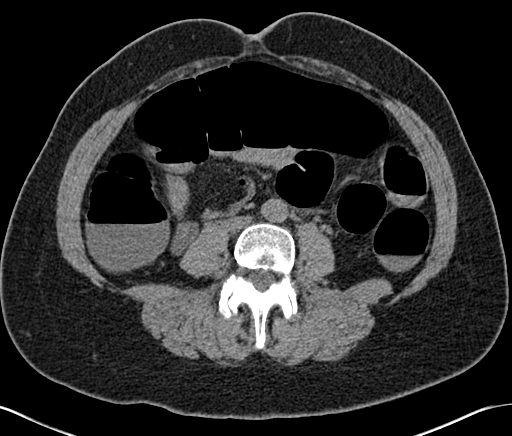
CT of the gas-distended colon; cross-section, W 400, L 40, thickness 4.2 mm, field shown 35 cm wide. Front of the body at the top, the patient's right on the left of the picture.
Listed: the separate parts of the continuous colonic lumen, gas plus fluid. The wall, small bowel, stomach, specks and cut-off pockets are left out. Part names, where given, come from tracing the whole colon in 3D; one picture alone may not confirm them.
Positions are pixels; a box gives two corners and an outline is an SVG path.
The fluid lies against the back wall of the bowel, so the patient is supine (lying on the back).
Height: about 3 cm above the top of the iliac crests. 7 separate pieces of colon lumen.
| Part | Side | Place | Width | Content |
| --- | --- | --- | --- | --- |
| ascending colon | on the patient's right | x1=85 y1=174 x2=168 y2=274 | 4.9 cm | 55% of it is fluid, untagged (30 HU), up to 38 mm deep, fluid at x1=85 y1=220 x2=168 y2=274 |
| ascending colon | on the patient's right | outline M121 157L133 158L138 164L135 167L137 169L144 170L146 172V175L135 176L127 173H121L123 170L121 168L112 169L113 162Z | 1.1 cm | gas only |
| transverse colon | across the midline | outline M243 64L264 65L358 95L380 115L382 135L375 143L353 151L299 146L289 141L282 146H264L246 144L243 128L239 126V147L220 149L210 146L206 129L205 157L189 170L176 175L166 173L157 156L164 149L138 131V112L153 96L183 81L193 80L194 94L200 98L203 90L198 77L224 68L230 70L232 65L239 70Z | 5.1 cm | a little fluid, not tagged, about 20 HU, fluid at x1=162 y1=147 x2=199 y2=175 |
| sigmoid colon | on the patient's left | x1=278 y1=152 x2=332 y2=206 | 2.3 cm | gas-filled, no fluid |
| sigmoid-descending junction | on the patient's left | x1=338 y1=185 x2=384 y2=232 | 2.8 cm | no fluid |
| descending colon | on the patient's left | x1=375 y1=210 x2=426 y2=271 | 3.3 cm | fluid fills about 30%, untagged (30 HU), up to 14 mm deep, fluid at x1=376 y1=251 x2=422 y2=271 |
| sigmoid colon | on the patient's left | x1=383 y1=159 x2=425 y2=205 | 2.6 cm | fluid fills about 30%, untagged (40 HU), fluid at x1=383 y1=180 x2=425 y2=205 |